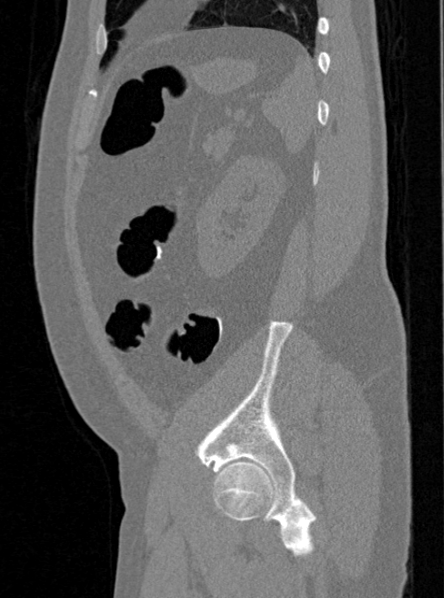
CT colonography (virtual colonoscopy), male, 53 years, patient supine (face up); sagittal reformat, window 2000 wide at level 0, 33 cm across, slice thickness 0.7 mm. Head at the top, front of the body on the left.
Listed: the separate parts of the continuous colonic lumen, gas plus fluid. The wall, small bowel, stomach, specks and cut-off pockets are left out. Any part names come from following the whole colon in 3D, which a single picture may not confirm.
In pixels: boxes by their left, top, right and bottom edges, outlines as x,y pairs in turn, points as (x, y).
The plane lies 7 cm left of the midline. Colon lumen: 4 pieces.
Splenic flexure running into the transverse colon at outline (165,67,180,75,184,87,175,96,167,86,160,88,163,111,159,121,150,122,154,128,152,136,143,144,121,153,105,152,101,145,102,132,120,87,131,80,143,83,146,72): 3.3 cm wide, gas only. Descending colon near the sigmoid colon at outline (124,300,129,300,132,307,138,311,140,305,145,305,149,310,149,315,147,320,143,321,140,325,143,336,137,333,134,337,139,343,135,346,129,345,125,349,122,349,115,344,114,338,106,331,106,325,111,315,116,311,117,304): 2.3 cm wide, filled with gas. Descending colon at outline (154,207,163,207,173,213,173,224,164,241,158,239,152,241,155,246,160,247,160,257,153,258,146,271,132,275,127,273,118,261,118,248,124,243,120,239,121,234,124,230,131,229,130,223,134,218,143,216): 2.6 cm wide, a little fluid, tagged (870 HU), up to 6 mm deep, fluid at (l=154, t=246, r=161, b=258). Descending colon at outline (191,314,209,318,218,317,222,327,221,336,217,338,210,353,196,363,189,355,183,359,182,352,179,349,175,354,169,350,170,340,175,332,178,337,181,337,187,332,184,327,185,324,191,327,196,325,196,322,189,317): 2.2 cm wide, fluid fills about 5%, tagged (680 HU), up to 6 mm deep, fluid at (l=215, t=317, r=222, b=332).